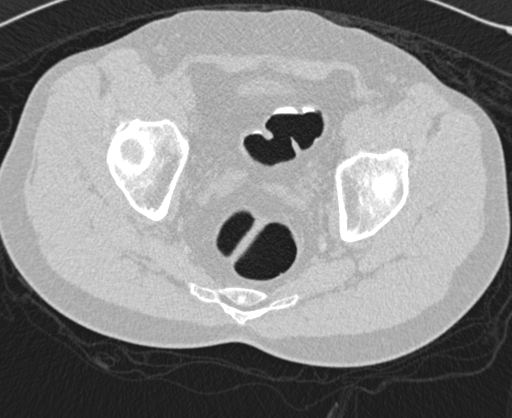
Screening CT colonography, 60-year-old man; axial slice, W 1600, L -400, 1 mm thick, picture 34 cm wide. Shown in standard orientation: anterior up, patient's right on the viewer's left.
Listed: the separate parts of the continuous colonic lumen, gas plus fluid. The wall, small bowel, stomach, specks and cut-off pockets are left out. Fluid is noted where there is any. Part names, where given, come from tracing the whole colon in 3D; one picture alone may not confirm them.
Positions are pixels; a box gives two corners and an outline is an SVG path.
Position: prone (face down), as the fluid layers on the anterior side.
The slice lies about 11 cm below the top of the iliac crests. 3 separate pieces of colon lumen.
Rectum, near the midline, at outline M237 213H246L253 219L248 229L237 241L231 251L228 254H225L218 246V238L223 225Z: 1.4 cm wide. Rectum, near the midline, at outline M274 223L284 226L289 231L295 246L294 259L284 271L270 278L259 279L241 275L235 268L236 263L245 256L265 227Z: 2.8 cm wide. Sigmoid colon, near the midline, at outline M282 108H312L314 113H319L322 128L320 134L305 148L291 135L289 139L294 156L271 164L264 163L251 155L244 141L250 135H259L267 141L271 140L274 134L266 127V123L275 115L276 110Z: 2.1 cm wide, fluid fills about 10%, tagged bright, near 730 HU, up to 5 mm deep, fluid at x1=275 y1=108 x2=313 y2=115.